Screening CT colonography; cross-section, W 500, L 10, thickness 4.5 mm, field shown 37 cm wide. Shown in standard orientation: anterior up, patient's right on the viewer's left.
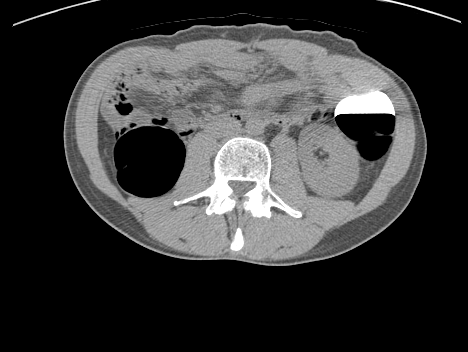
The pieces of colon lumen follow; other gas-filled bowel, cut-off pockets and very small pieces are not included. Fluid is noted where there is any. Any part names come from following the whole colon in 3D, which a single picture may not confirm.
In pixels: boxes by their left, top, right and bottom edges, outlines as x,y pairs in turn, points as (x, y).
Patient prone (lying on the front): fluid settles along the anterior wall.
Height: about 4 cm above the iliac crests. 3 separate pieces of colon lumen.
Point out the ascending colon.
On the patient's right, (l=115, t=128, r=184, b=195), 4.1 cm wide.
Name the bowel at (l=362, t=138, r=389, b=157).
Descending colon, 1.1 cm wide.
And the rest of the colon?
Descending colon, on the patient's left, (l=336, t=92, r=393, b=137), 2.9 cm wide, 55% of it is fluid, tagged bright, near 1250 HU, up to 20 mm deep, fluid at (l=336, t=92, r=393, b=116).